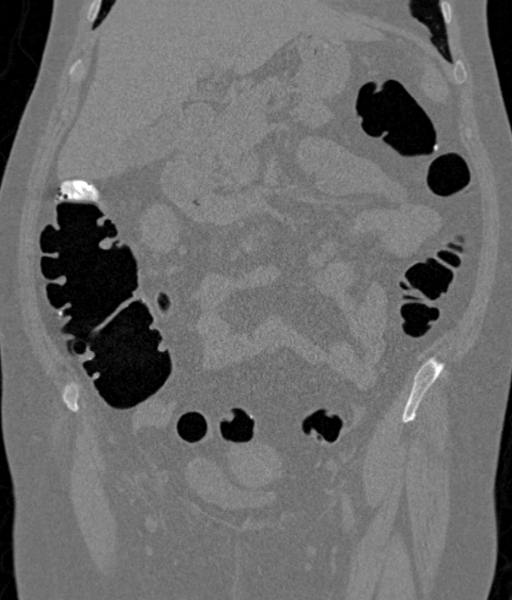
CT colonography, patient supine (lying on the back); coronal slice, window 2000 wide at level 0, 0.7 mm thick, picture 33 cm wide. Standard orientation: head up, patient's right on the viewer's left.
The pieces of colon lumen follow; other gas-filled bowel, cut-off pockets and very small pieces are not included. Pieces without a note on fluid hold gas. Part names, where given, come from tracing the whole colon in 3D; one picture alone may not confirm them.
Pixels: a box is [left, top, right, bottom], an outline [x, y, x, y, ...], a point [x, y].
The open lumen of the colon shows in 10 places.
| Part | Side | Place | Width | Content |
| --- | --- | --- | --- | --- |
| stretch from the ascending colon to the cecum | on the patient's right | outline [63, 202, 95, 206, 102, 213, 95, 224, 103, 227, 108, 220, 116, 231, 97, 246, 108, 250, 116, 242, 116, 249, 129, 249, 135, 263, 131, 296, 88, 336, 99, 335, 139, 302, 152, 319, 148, 329, 160, 336, 156, 350, 169, 357, 163, 383, 134, 405, 114, 406, 100, 394, 94, 382, 101, 373, 90, 376, 83, 365, 95, 360, 90, 342, 77, 352, 76, 336, 65, 332, 72, 317, 64, 312, 72, 304, 55, 307, 48, 297, 49, 283, 63, 286, 67, 277, 44, 275, 43, 256, 57, 259, 60, 253, 43, 252, 40, 240, 47, 226, 60, 230, 57, 206] | 4.1 cm | gas-filled; some tagged residue lies along the wall |
| ascending colon | on the patient's right | [57, 180, 97, 200] | 1.3 cm | filled with fluid, tagged bright, near 770 HU |
| sigmoid colon | on the patient's right | [178, 412, 205, 441] | 1.8 cm | gas |
| sigmoid colon | near the midline | [221, 409, 252, 441] | 1.5 cm | gas |
| sigmoid colon | on the patient's left | outline [320, 410, 323, 410, 323, 414, 325, 416, 330, 418, 336, 416, 340, 420, 341, 425, 338, 429, 337, 436, 333, 441, 328, 441, 320, 432, 318, 432, 312, 426, 308, 432, 304, 431, 304, 421, 313, 413] | 1.3 cm | gas |
| descending colon running into the splenic flexure | on the patient's left | [357, 80, 434, 155] | 2.8 cm | gas |
| junction of the sigmoid and descending colon | on the patient's left | [401, 303, 438, 335] | 1.5 cm | gas |
| descending colon | on the patient's left | outline [429, 259, 433, 259, 438, 264, 445, 267, 452, 275, 447, 283, 446, 290, 441, 291, 438, 296, 434, 298, 427, 296, 418, 287, 411, 284, 406, 276, 406, 272, 412, 266, 416, 264, 427, 264] | 2.0 cm | gas |
| descending colon | on the patient's left | [428, 153, 469, 195] | 2.4 cm | gas |
| descending colon | on the patient's left | [438, 252, 459, 265] | 0.7 cm | gas |